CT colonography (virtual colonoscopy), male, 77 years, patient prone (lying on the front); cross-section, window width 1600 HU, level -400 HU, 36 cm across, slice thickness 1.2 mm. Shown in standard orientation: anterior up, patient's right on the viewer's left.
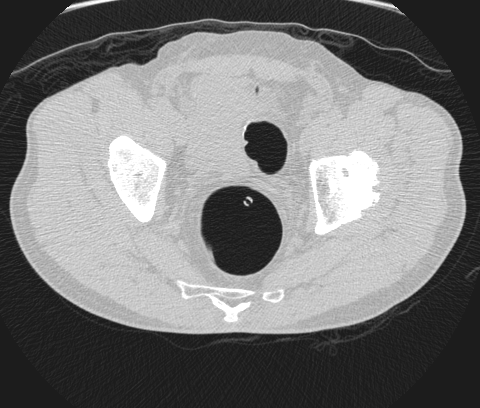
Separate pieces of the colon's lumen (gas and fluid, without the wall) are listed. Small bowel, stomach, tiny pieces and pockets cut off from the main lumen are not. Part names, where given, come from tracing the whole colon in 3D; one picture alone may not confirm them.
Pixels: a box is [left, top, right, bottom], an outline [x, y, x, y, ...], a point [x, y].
Height: about 12 cm below the iliac crests. 2 separate pieces of colon lumen.
1. Rectum, near the midline: [202, 187, 281, 274]; 5.5 cm wide; gas only.
2. Sigmoid colon, on the patient's left: [245, 122, 286, 173]; 2.7 cm wide; gas-filled, no fluid.
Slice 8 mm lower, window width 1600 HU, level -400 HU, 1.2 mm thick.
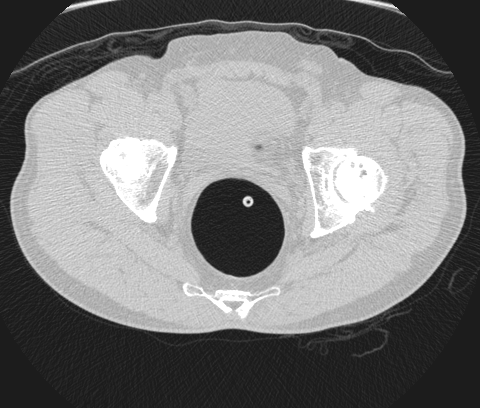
The open lumen of the colon shows in one place.
1. Rectum, near the midline: [192, 179, 283, 276]; 6.6 cm wide; gas-filled, no fluid.
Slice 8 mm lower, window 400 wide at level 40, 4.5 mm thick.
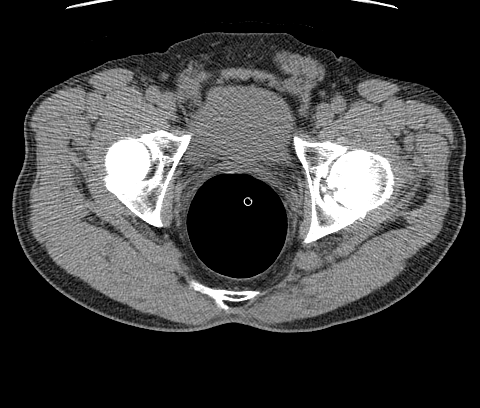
The open lumen of the colon shows in one place.
1. Rectum, near the midline: [188, 167, 285, 276]; 7.1 cm wide; a little fluid, up to 6 mm deep, fluid at [221, 167, 237, 174].